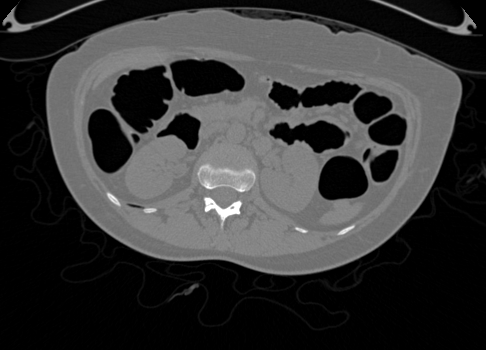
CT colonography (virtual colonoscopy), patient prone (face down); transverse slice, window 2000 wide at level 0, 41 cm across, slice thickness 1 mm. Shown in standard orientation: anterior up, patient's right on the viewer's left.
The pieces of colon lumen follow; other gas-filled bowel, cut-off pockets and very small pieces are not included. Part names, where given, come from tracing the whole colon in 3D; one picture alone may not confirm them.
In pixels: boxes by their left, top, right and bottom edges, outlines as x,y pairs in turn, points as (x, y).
The slice lies about 10 cm above the iliac crests. Colon lumen: 4 pieces.
1. Colon, on the patient's right: (l=89, t=109, r=131, b=172); 3.1 cm wide; filled with gas.
2. Colon, on the patient's right: (l=112, t=66, r=172, b=132); 4.0 cm wide; gas only.
3. Colon, near the midline: (l=171, t=60, r=243, b=95); 2.8 cm wide; gas only.
4. Colon, on the patient's left: (l=319, t=156, r=367, b=199); 3.5 cm wide; no fluid.